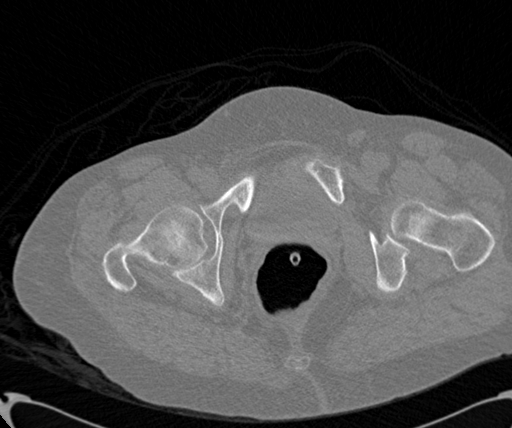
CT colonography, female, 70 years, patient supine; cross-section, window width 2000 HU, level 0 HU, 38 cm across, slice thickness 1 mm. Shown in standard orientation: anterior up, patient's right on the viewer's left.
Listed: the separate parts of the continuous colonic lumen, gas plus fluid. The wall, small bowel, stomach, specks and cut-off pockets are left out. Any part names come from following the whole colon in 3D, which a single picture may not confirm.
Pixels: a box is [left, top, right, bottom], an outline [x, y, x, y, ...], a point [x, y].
Height: about 15 cm below the top of the iliac crests. One piece of colon lumen.
1. Rectum: [257, 245, 326, 312]; 4.2 cm wide; filled with gas.